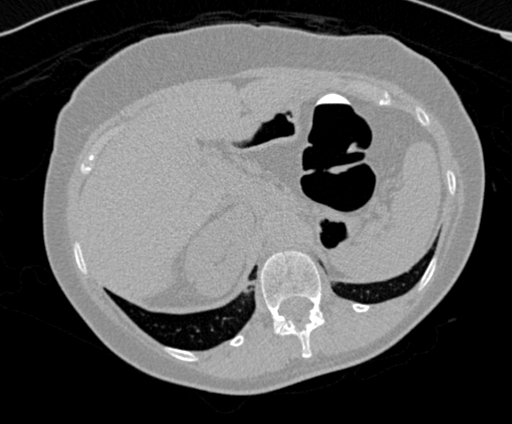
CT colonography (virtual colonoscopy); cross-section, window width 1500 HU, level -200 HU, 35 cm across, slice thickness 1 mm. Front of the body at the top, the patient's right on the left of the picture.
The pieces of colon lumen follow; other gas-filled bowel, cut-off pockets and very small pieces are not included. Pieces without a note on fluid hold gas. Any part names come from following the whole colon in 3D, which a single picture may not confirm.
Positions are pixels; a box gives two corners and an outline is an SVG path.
The fluid lies against the anterior wall of the bowel, so the patient is prone (face down).
The slice lies about 13 cm above the iliac crests. The open lumen of the colon shows in one place.
1. Loop of colon, on the patient's left: x1=301 y1=94 x2=374 y2=211; 3.1 cm wide; 5% of it is fluid, tagged (940 HU), up to 8 mm deep, fluid at x1=317 y1=94 x2=349 y2=105.
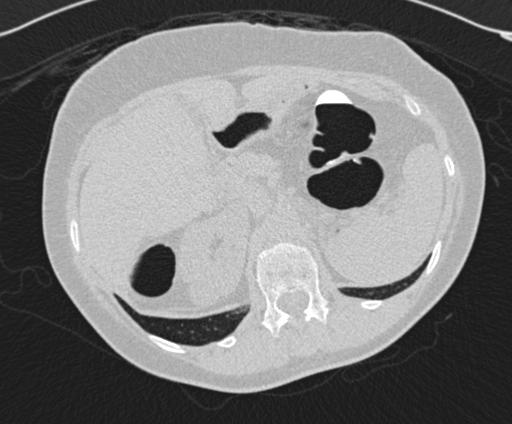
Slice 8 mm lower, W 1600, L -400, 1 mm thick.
Colon lumen: 3 pieces.
1. Loop of colon, on the patient's right: x1=132 y1=245 x2=174 y2=296; 2.5 cm wide.
2. Loop of colon, on the patient's left: x1=308 y1=157 x2=382 y2=208; 3.0 cm wide.
3. Loop of colon, on the patient's left: outline M326 91L344 94L352 106L372 119L374 132H369L367 137L371 141L363 150L351 153L342 150L338 156L316 167L309 158L313 151H325L322 146L315 145L313 140L316 135L324 134L318 129L320 124L316 107L318 98Z; 3.0 cm wide; 10% of it is fluid, tagged (970 HU), up to 10 mm deep, fluid at x1=317 y1=91 x2=350 y2=105.
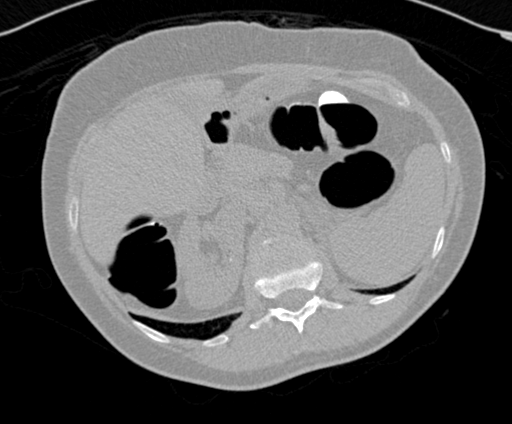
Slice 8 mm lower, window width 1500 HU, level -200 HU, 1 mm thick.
Colon lumen: 4 pieces.
1. Loop of colon, on the patient's right: x1=109 y1=223 x2=175 y2=307; 3.9 cm wide.
2. Loop of colon, near the midline: x1=271 y1=106 x2=325 y2=149; 2.4 cm wide.
3. Loop of colon, on the patient's left: outline M327 91L342 94L350 104L362 107L374 118L376 130L370 140L348 147L343 145L336 129L325 119L321 106L317 105L320 96Z; 2.6 cm wide; about 15% fluid, tagged bright, near 980 HU, up to 11 mm deep, fluid at x1=317 y1=91 x2=349 y2=106.
4. Loop of colon, on the patient's left: x1=320 y1=151 x2=393 y2=207; 3.3 cm wide.